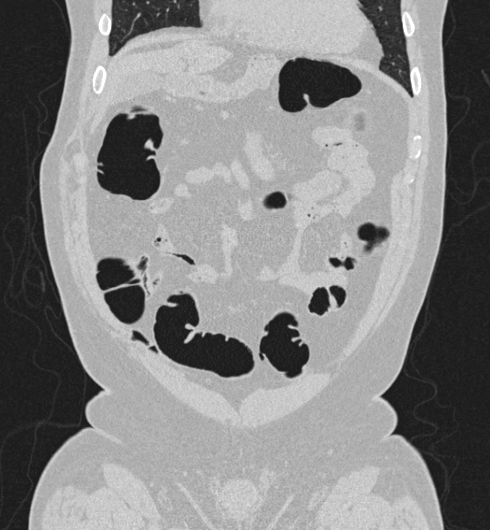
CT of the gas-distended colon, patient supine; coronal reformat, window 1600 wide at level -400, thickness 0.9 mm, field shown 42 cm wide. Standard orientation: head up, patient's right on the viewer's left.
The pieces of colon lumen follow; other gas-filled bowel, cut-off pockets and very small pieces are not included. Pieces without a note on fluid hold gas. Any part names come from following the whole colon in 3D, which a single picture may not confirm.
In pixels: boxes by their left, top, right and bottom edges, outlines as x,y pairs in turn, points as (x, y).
8 separate pieces of colon lumen.
Cecum, on the patient's right, at (l=97, t=259, r=133, b=289): 2.2 cm wide. Hepatic flexure, on the patient's right, at (l=98, t=114, r=162, b=199): 3.9 cm wide. Cecum, on the patient's right, at (l=105, t=286, r=143, b=322): 2.8 cm wide. Sigmoid colon, on the patient's right, at outline (183,294,193,300,198,321,195,325,184,324,185,329,191,330,182,342,186,344,196,334,204,337,207,333,212,336,220,334,226,342,230,337,234,338,251,353,253,363,247,372,222,376,210,369,179,363,160,349,154,331,158,309,176,307,178,304,169,301,169,297): 3.0 cm wide. Sigmoid colon, on the patient's left, at outline (282,313,291,315,296,322,296,325,291,323,286,325,298,333,290,340,292,342,300,340,297,345,299,347,303,344,306,345,308,351,307,360,301,365,300,372,291,377,287,376,285,370,279,370,272,364,264,352,261,353,262,359,259,354,261,340,269,333,265,329,266,325): 2.6 cm wide. Transverse colon, near the midline, at (l=266, t=193, r=285, b=207): 1.3 cm wide. Splenic flexure running into the transverse colon, on the patient's left, at (l=279, t=58, r=360, b=111): 3.4 cm wide. Descending colon, on the patient's left, at outline (368,223,373,225,376,229,384,229,386,234,380,238,377,236,369,249,367,249,367,247,370,245,369,242,366,239,361,238,358,234,361,226): 1.3 cm wide.